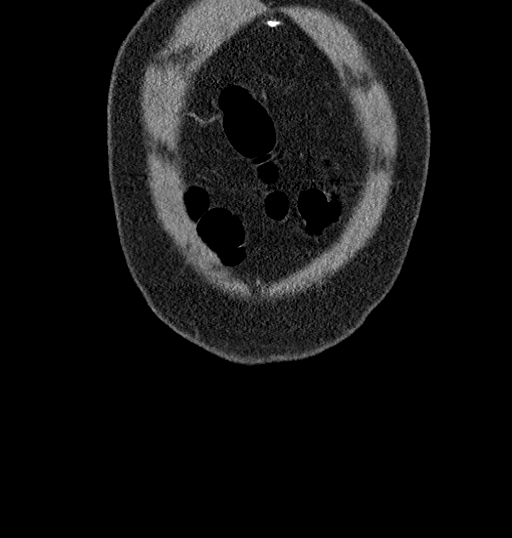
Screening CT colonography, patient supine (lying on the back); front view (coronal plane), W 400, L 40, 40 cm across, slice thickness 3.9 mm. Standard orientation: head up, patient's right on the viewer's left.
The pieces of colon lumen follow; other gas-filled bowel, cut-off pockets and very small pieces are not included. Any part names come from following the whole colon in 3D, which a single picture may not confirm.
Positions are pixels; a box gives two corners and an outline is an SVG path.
Colon lumen: 5 pieces.
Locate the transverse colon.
Near the midline, x1=222 y1=89 x2=273 y2=156, 3.4 cm wide, filled with gas; near the midline, x1=269 y1=196 x2=285 y2=216, 1.3 cm wide, filled with gas; on the patient's left, x1=299 y1=192 x2=328 y2=223, 2.1 cm wide, filled with gas.
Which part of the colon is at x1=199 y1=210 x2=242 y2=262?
Cecum, 2.4 cm wide, no fluid.
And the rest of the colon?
Cecum, on the patient's right, x1=190 y1=194 x2=204 y2=213, 1.1 cm wide, no fluid.